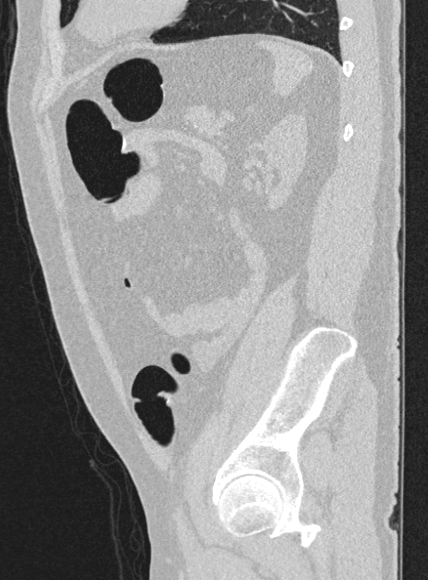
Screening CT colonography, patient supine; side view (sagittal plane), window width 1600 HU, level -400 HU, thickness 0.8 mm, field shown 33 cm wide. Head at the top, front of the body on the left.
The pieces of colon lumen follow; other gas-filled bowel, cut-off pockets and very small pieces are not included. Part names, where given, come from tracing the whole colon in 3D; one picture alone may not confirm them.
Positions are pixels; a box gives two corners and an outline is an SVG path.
The plane lies 7 cm left of the midline. Colon lumen: 4 pieces.
1. Transverse colon: outline M78 100L94 102L110 127L124 137L125 146L120 153H134L138 158L137 171L126 178L120 196L114 201L107 202L114 196L97 199L73 163L66 124L70 109Z; 3.9 cm wide; under 5% fluid, tagged bright, near 470 HU, up to 4 mm deep, fluid at x1=121 y1=137 x2=125 y2=149.
2. Transverse colon: x1=104 y1=58 x2=162 y2=121; 3.9 cm wide; gas-filled, no fluid.
3. Sigmoid colon: outline M148 366L161 368L176 385L174 390L161 389L155 395L163 398L172 417L173 431L166 444H161L153 438L135 409V404L142 401L132 395V387L138 373Z; 2.3 cm wide; gas-filled, no fluid.
4. Sigmoid colon: x1=172 y1=354 x2=189 y2=373; 1.1 cm wide; no fluid.